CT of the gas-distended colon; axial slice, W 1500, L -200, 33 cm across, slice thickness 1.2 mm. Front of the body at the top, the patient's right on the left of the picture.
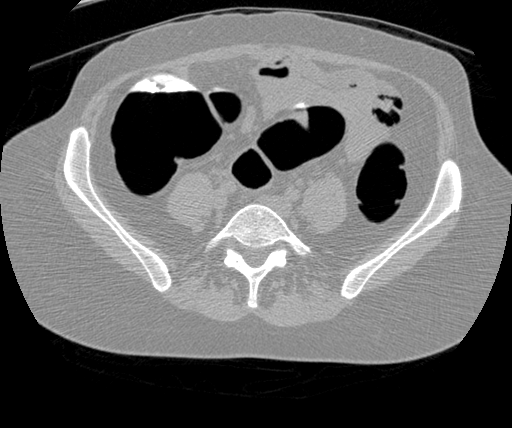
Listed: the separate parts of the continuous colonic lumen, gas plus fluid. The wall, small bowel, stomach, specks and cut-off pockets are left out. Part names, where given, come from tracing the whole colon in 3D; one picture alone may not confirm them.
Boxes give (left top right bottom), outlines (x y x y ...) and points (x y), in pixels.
The fluid lies against the anterior wall of the bowel, so the patient is prone (lying on the front).
Level: about 2 cm below the iliac crests. 5 separate pieces of colon lumen.
1. Ascending colon, on the patient's right: (111 75 221 194); 5.2 cm wide; about 10% fluid, tagged (1050 HU), up to 13 mm deep, fluid at (131 75 196 94).
2. Upper cecum or lowest ascending colon, near the midline: outline (217 88 227 90 228 93 233 94 239 100 239 112 232 121 227 121 223 118 210 97 210 94 214 93 215 89); 1.5 cm wide; almost all gas.
3. Sigmoid colon, near the midline: (232 149 270 187); 2.0 cm wide; filled with gas.
4. Sigmoid colon, on the patient's left: outline (311 107 327 107 341 116 344 122 341 138 322 154 294 167 279 169 258 145 258 140 266 130 288 120 293 120 307 131 308 108); 2.9 cm wide; filled with gas.
5. Sigmoid-descending junction, on the patient's left: (357 144 406 221); 2.9 cm wide; gas only.